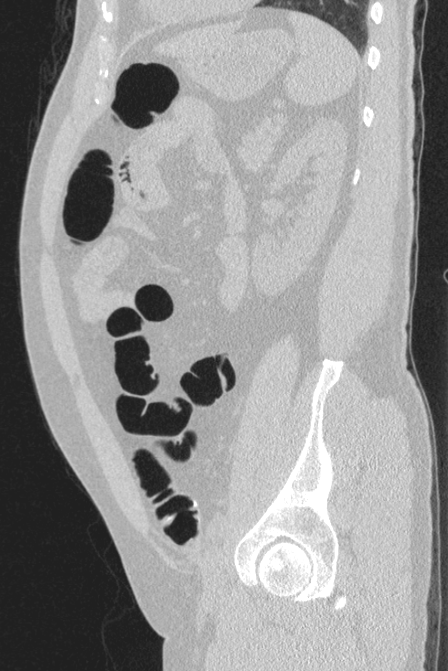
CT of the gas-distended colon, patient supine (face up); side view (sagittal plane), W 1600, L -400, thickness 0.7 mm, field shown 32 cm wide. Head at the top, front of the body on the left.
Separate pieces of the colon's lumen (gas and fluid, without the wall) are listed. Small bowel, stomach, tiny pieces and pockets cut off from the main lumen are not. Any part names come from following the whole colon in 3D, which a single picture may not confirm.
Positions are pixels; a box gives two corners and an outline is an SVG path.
The plane lies 7 cm left of the midline. Colon lumen: 4 pieces.
Transverse colon at x1=64 y1=150 x2=113 y2=241: 3.3 cm wide, gas only. Left colic (splenic) flexure running into the transverse colon at x1=112 y1=64 x2=178 y2=127: 3.4 cm wide, no fluid. Sigmoid colon at outline M140 450L147 451L169 479L165 489H170L171 491L168 495L158 501H155V499L160 495L163 491L162 490L148 496L147 490L141 486L142 480L136 467V462L133 459Z: 1.8 cm wide, no fluid. Sigmoid colon at outline M177 496L196 502V506L190 504L186 509L194 512L191 515L195 520V533L182 543H177L165 531L178 513L176 511L168 512L162 517H159L157 513V509L161 505Z: 1.7 cm wide, a trace of fluid.